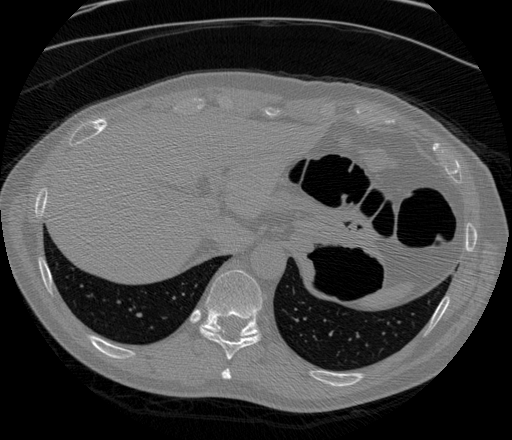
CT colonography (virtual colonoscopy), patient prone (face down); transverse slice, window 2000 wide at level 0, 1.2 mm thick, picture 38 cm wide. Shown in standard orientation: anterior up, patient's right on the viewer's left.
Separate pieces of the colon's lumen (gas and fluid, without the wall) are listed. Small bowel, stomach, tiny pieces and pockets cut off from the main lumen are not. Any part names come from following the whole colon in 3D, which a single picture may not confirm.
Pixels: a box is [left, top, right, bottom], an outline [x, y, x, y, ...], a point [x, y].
Height: about 20 cm above the top of the iliac crests. The open lumen of the colon shows in 5 places.
Transverse colon, on the patient's left, at [289, 160, 305, 182]: 0.8 cm wide, filled with gas. Transverse colon near the splenic flexure, on the patient's left, at [302, 155, 369, 206]: 3.1 cm wide, filled with gas. Splenic flexure running into the transverse colon, on the patient's left, at outline [372, 190, 380, 193, 383, 199, 376, 210, 371, 215, 368, 215, 362, 211, 361, 206]: 1.2 cm wide, no fluid. Splenic flexure, on the patient's left, at outline [387, 202, 390, 203, 393, 215, 392, 231, 389, 235, 379, 233, 372, 222]: 1.4 cm wide, no fluid. Splenic flexure, on the patient's left, at [397, 188, 455, 246]: 3.3 cm wide, filled with gas.
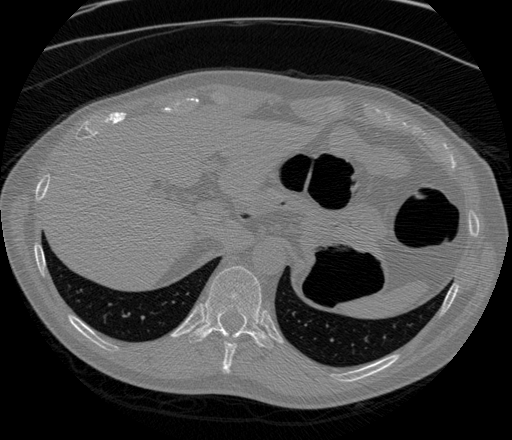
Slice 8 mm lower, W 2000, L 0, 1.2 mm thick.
The open lumen of the colon shows in 3 places.
Transverse colon, on the patient's left, at [281, 154, 311, 191]: 1.9 cm wide, filled with gas. Transverse colon, on the patient's left, at [308, 154, 353, 208]: 2.9 cm wide, filled with gas. Descending colon running into the splenic flexure, on the patient's left, at [395, 189, 458, 246]: 3.4 cm wide, no fluid.
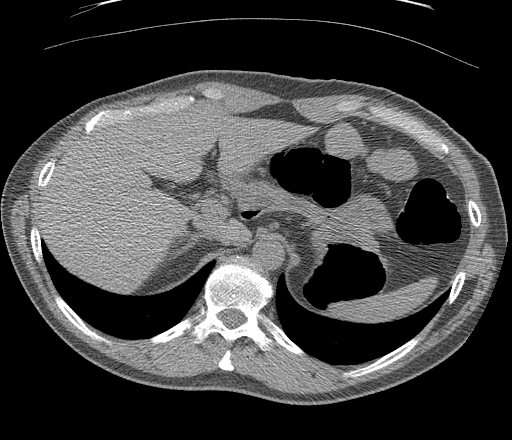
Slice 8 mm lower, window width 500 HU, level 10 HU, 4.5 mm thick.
Colon lumen: 2 pieces.
Transverse colon, on the patient's left, at [278, 150, 349, 206]: 3.0 cm wide, gas only. Descending colon near the splenic flexure, on the patient's left, at [398, 180, 459, 242]: 3.3 cm wide, gas only.